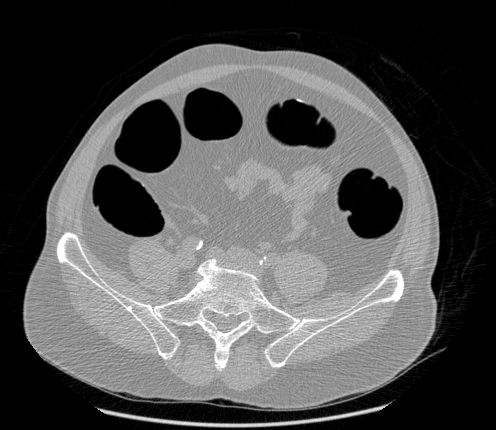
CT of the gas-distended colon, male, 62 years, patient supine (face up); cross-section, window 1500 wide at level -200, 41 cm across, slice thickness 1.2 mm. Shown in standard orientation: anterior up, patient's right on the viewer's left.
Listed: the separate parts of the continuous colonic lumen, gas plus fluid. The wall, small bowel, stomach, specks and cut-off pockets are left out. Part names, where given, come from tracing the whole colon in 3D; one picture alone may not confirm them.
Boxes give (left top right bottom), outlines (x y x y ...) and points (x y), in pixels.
Level: about 4 cm below the iliac crests. 5 separate pieces of colon lumen.
Cecum, on the patient's right, at outline (107 165 122 170 150 196 163 219 158 232 134 235 114 226 103 216 99 205 94 203 93 190 99 171): 4.0 cm wide, filled with gas. Sigmoid colon, on the patient's right, at (115 100 180 171): 4.9 cm wide, gas-filled, no fluid. Sigmoid colon, near the midline, at (184 88 241 139): 4.0 cm wide, gas-filled, no fluid. Sigmoid colon, on the patient's left, at (267 100 334 147): 3.4 cm wide, filled with gas. Junction of the sigmoid and descending colon, on the patient's left, at (338 169 401 237): 3.9 cm wide, no fluid.